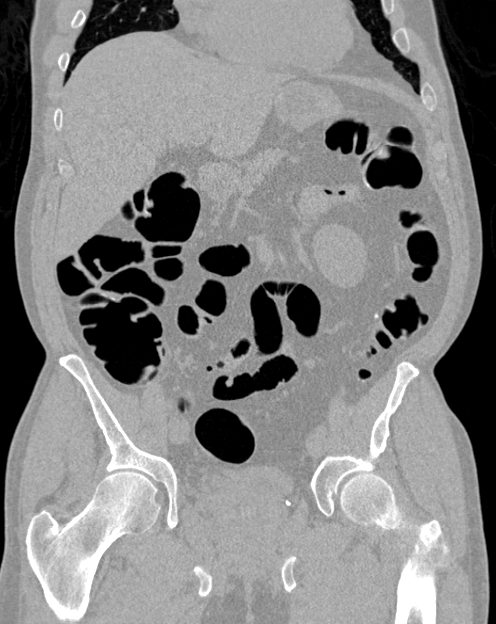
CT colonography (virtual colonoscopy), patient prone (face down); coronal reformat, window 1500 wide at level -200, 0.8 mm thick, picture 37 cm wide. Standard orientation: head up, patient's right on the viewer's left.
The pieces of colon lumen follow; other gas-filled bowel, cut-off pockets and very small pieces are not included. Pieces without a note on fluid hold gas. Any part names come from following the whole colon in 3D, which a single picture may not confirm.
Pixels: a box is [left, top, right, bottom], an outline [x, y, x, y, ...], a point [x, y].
13 separate pieces of colon lumen.
1. Ascending colon, on the patient's right: outline [124, 298, 136, 298, 146, 305, 138, 312, 129, 313, 131, 322, 136, 323, 139, 318, 152, 314, 161, 327, 160, 335, 152, 338, 154, 342, 160, 341, 155, 346, 158, 364, 145, 365, 136, 381, 130, 383, 112, 376, 105, 367, 108, 362, 95, 353, 97, 346, 89, 344, 84, 336, 84, 330, 93, 329, 97, 323, 80, 321, 83, 310, 104, 308, 110, 301, 120, 303]; 3.8 cm wide.
2. Ascending colon, on the patient's right: [84, 294, 103, 302]; 0.6 cm wide.
3. Hepatic flexure, on the patient's right: [134, 190, 143, 210]; 0.7 cm wide.
4. Transverse colon near the hepatic flexure, on the patient's right: [136, 173, 199, 241]; 3.3 cm wide.
5. Transverse colon, on the patient's right: [153, 246, 180, 256]; 0.9 cm wide.
6. Transverse colon, on the patient's right: [155, 258, 181, 280]; 1.5 cm wide.
7. Sigmoid colon, near the midline: [196, 409, 253, 462]; 3.3 cm wide.
8. Transverse colon, on the patient's left: [326, 121, 367, 154]; 1.8 cm wide.
9. Transverse colon near the splenic flexure, on the patient's left: [367, 146, 421, 188]; 2.5 cm wide.
10. Junction of the sigmoid and descending colon, on the patient's left: [376, 332, 390, 348]; 0.7 cm wide.
11. Sigmoid colon near the descending colon, on the patient's left: outline [407, 297, 414, 300, 418, 312, 421, 315, 425, 315, 427, 319, 423, 323, 419, 316, 414, 330, 409, 333, 405, 328, 401, 328, 399, 330, 400, 334, 395, 337, 386, 328, 383, 322, 383, 316, 387, 310, 391, 314, 395, 313, 397, 309, 395, 302, 397, 300, 406, 300]; 1.8 cm wide.
12. Splenic flexure, on the patient's left: [389, 127, 411, 143]; 1.0 cm wide.
13. Descending colon, on the patient's left: [408, 231, 437, 281]; 2.1 cm wide.